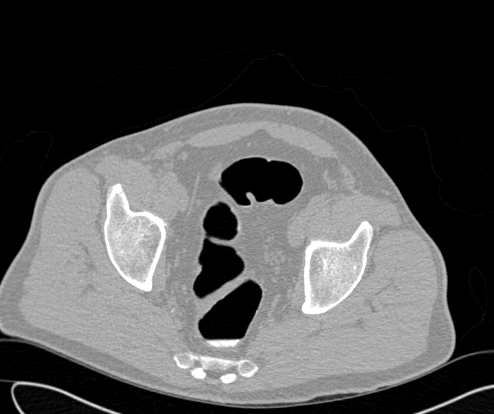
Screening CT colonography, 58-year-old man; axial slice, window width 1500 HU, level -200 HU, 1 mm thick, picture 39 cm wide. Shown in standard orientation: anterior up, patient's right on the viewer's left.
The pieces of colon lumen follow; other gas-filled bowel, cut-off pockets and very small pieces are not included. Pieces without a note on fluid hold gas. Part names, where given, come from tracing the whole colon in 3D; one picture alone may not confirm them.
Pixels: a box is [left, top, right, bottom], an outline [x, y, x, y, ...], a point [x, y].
Patient supine: fluid settles along the back wall.
The slice lies about 12 cm below the top of the iliac crests. The open lumen of the colon shows in 4 places.
| Part | Side | Place | Width | Content |
| --- | --- | --- | --- | --- |
| upper rectum or lowest sigmoid colon | - | outline [205, 239, 215, 245, 232, 248, 242, 261, 243, 267, 234, 277, 200, 297, 194, 289, 194, 284, 203, 267, 199, 259] | 2.8 cm | gas |
| rectum | near the midline | outline [248, 281, 259, 287, 261, 296, 240, 340, 232, 346, 209, 344, 199, 329, 200, 320, 218, 301] | 3.3 cm | about 10% fluid, contrast-tagged, about 550 HU, up to 7 mm deep, fluid at [206, 338, 240, 346] |
| upper rectum or lowest sigmoid colon | - | [203, 203, 236, 239] | 2.3 cm | gas |
| sigmoid colon | across the midline | [220, 158, 301, 204] | 3.0 cm | gas |